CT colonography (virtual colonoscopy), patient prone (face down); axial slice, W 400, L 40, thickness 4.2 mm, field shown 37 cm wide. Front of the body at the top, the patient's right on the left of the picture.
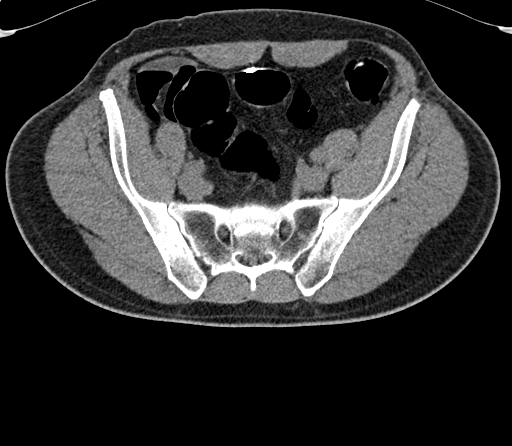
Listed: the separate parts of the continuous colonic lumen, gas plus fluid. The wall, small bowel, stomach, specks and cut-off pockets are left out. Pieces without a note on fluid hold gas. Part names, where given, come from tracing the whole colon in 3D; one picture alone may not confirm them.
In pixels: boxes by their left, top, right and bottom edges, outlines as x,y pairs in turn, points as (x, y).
Level: about 7 cm below the top of the iliac crests. The open lumen of the colon shows in 5 places.
| Part | Side | Place | Width | Content |
| --- | --- | --- | --- | --- |
| sigmoid colon | on the patient's right | (l=176, t=72, r=227, b=124) | 2.4 cm | gas |
| sigmoid colon | on the patient's right | outline (226,116,228,116,233,123,228,135,218,144,220,149,223,147,218,153,201,148,194,139,193,136,195,131,206,126,210,128) | 1.6 cm | gas |
| rectosigmoid region | near the midline | (l=225, t=136, r=265, b=167) | 2.1 cm | gas |
| sigmoid colon | near the midline | (l=237, t=71, r=288, b=103) | 2.4 cm | gas-filled; some tagged residue lies along the wall |
| sigmoid colon | on the patient's left | outline (372,64,381,66,385,71,385,75,378,89,376,89,375,87,369,89,366,94,367,97,361,98,357,96,352,90,350,78,357,69,359,70,361,76,367,74,373,69,373,67,371,66) | 1.3 cm | gas |